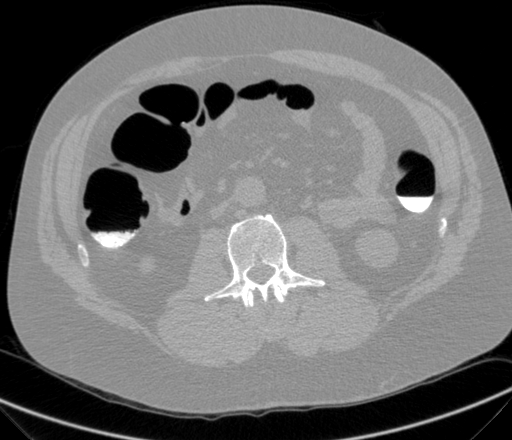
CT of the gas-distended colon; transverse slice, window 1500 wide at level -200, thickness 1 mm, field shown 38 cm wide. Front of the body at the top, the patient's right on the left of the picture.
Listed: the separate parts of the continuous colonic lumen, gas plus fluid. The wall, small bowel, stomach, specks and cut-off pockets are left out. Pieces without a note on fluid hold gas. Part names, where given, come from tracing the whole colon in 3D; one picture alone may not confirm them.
Pixels: a box is [left, top, right, bottom], an outline [x, y, x, y, ...], a point [x, y].
The fluid lies against the back wall of the bowel, so the patient is supine.
Height: about 6 cm above the top of the iliac crests. The open lumen of the colon shows in 3 places.
1. Ascending colon, on the patient's right: [84, 168, 147, 247]; 3.8 cm wide; fluid fills about 20%, contrast-tagged, about 520 HU, up to 15 mm deep, fluid at [91, 228, 136, 247].
2. Transverse colon, on the patient's right: [112, 85, 197, 171]; 3.8 cm wide.
3. Descending colon, on the patient's left: [397, 152, 434, 212]; 2.6 cm wide; fluid fills about 30%, tagged bright, near 910 HU, up to 15 mm deep, fluid at [398, 193, 432, 212].